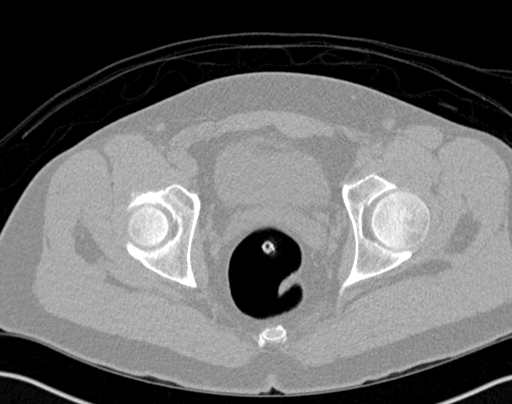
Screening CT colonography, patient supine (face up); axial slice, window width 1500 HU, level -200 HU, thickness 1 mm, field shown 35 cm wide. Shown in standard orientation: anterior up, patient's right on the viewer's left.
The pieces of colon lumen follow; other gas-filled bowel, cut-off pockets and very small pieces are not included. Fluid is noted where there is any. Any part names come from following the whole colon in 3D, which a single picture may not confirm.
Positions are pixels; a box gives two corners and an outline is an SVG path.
Height: about 13 cm below the top of the iliac crests. The open lumen of the colon shows in one place.
Rectum, near the midline, at x1=229 y1=229 x2=301 y2=317: 3.8 cm wide.